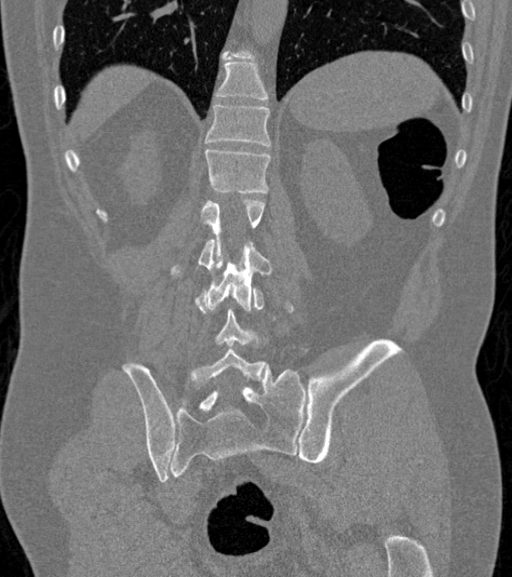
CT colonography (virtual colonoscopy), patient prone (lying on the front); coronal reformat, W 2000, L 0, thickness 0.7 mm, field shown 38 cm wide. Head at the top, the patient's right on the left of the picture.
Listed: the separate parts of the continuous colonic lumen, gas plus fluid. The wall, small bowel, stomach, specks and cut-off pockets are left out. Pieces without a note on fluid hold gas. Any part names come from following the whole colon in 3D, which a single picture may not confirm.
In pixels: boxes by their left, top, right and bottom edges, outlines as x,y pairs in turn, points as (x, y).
Colon lumen: 2 pieces.
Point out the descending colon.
On the patient's left, (l=378, t=119, r=445, b=218), 3.4 cm wide.
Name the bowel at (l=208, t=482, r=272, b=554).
Rectum, 3.0 cm wide.